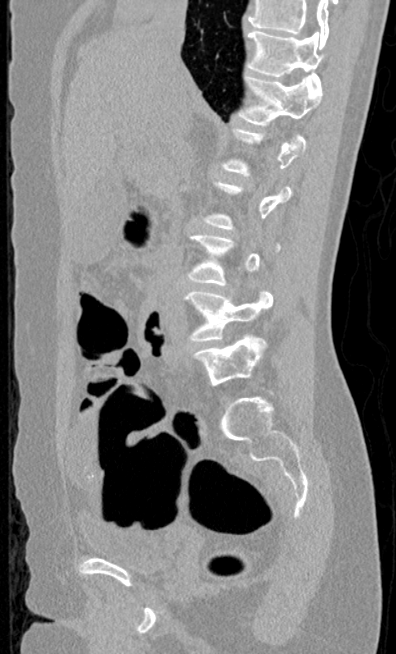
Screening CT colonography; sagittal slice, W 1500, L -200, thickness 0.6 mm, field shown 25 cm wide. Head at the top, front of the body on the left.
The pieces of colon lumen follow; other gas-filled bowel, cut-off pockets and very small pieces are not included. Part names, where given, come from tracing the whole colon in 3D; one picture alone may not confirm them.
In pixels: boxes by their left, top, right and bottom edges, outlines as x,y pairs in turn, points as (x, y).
Patient prone (lying on the front): fluid settles along the anterior wall.
The plane lies 2 cm right of the midline. Colon lumen: 5 pieces.
1. Cecum: (l=68, t=385, r=185, b=529); 4.7 cm wide; about 20% fluid, not tagged, about 20 HU, up to 23 mm deep, fluid at (l=68, t=412, r=104, b=521).
2. Transverse colon: outline (82,294,88,294,103,306,115,311,124,321,127,330,124,345,100,352,95,355,98,357,96,359,89,359,83,355,85,349,78,341,75,343,72,339,74,331,78,332,78,324,83,313); 2.8 cm wide; almost all gas.
3. Hepatic flexure: (l=125, t=214, r=147, b=245); 1.2 cm wide; gas-filled, no fluid.
4. Sigmoid colon near the rectum: (l=189, t=459, r=270, b=533); 3.6 cm wide; no fluid.
5. Rectum: (l=210, t=557, r=241, b=574); 1.1 cm wide; gas-filled, no fluid.